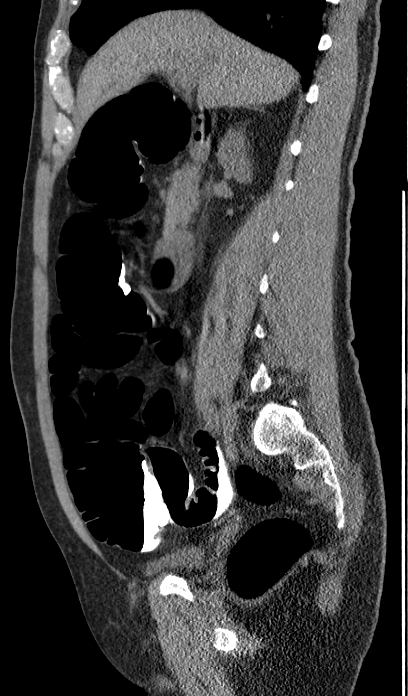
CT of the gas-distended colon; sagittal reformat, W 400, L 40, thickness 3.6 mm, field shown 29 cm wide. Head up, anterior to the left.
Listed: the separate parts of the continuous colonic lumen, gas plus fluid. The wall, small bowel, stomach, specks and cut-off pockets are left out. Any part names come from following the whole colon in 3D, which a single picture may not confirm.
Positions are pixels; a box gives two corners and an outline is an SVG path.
Position: supine (face up), as the fluid layers on the back side.
The plane lies 4 cm right of the midline. The open lumen of the colon shows in 6 places.
Colonic loop at outline M82 215L103 226L124 266L123 279L129 292L137 295L147 312L135 329L121 328L108 337L92 339L81 334L76 328L81 323L72 322L63 310L57 264L87 252L63 251L62 237L70 220Z: 4.6 cm wide, under 5% fluid, tagged bright, near 890 HU, fluid at x1=116 y1=264 x2=130 y2=296. Colonic loop at x1=65 y1=441 x2=168 y2=551: 4.8 cm wide, about 25% fluid, contrast-tagged, about 1920 HU, up to 26 mm deep, fluid at x1=132 y1=461 x2=168 y2=551. Colonic loop at outline M150 84L170 94L172 107H183L187 136L176 145L173 156L154 161V152L144 153L139 142L128 135L137 159L135 165L141 171L134 172L131 176L138 180L124 188L142 186L144 196L131 212L110 214L102 207L101 197L90 200L77 193L70 183L71 164L79 158L77 151L83 133L93 117L118 98L132 100L136 88Z: 4.1 cm wide, filled with gas. Colonic loop at outline M127 421L134 422L139 425L144 434L141 440L131 437L130 435L115 434H107L104 437H100L98 435L97 437L91 439L78 440L79 435L84 431L103 430L106 427Z: 1.0 cm wide, gas-filled, no fluid. Rectum at outline M279 520L302 530L306 546L273 581L260 590L247 593L235 589L229 575L234 549L255 528Z: 3.6 cm wide, gas only. Colonic loop at outline M243 471L244 473L248 472L251 476L259 478L260 480L268 483L274 494L266 500L265 498L264 500H259L255 497L253 498L251 495H247L246 492L242 490L243 489L241 488V483L239 481Z: 1.4 cm wide, filled with gas.